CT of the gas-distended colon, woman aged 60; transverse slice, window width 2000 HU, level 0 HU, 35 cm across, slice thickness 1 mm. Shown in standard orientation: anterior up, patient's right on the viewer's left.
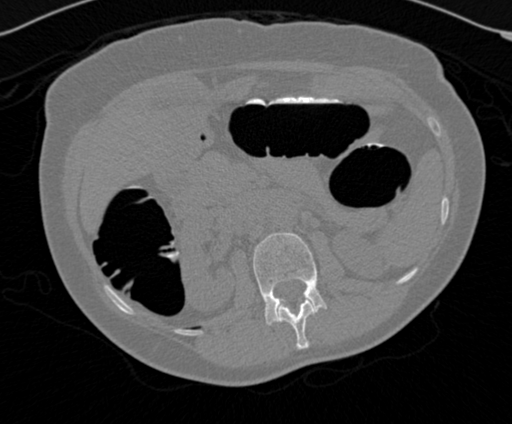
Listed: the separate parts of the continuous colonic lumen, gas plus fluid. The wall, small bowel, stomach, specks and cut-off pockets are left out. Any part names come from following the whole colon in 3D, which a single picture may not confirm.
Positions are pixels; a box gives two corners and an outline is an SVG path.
Position: prone, as the fluid layers on the anterior side.
Level: about 9 cm above the top of the iliac crests. Colon lumen: 3 pieces.
Colon, on the patient's right, at outline M132 189L146 193L132 202L154 200L170 227L173 238L158 247L157 255L178 264L183 304L176 313L161 314L133 299V277L116 288L111 279L121 269L106 275L102 268L108 262L99 264L96 259L93 243L100 237L110 203L121 191Z: 4.2 cm wide, gas, with bright residue at its wall. Colon, across the midline, at x1=229 y1=97 x2=368 y2=157: 4.0 cm wide, 10% of it is fluid, contrast-tagged, about 700 HU, up to 8 mm deep, fluid at x1=245 y1=97 x2=341 y2=107. Colon, on the patient's left, at x1=330 y1=146 x2=410 y2=206: 3.9 cm wide, gas, with bright residue at its wall.
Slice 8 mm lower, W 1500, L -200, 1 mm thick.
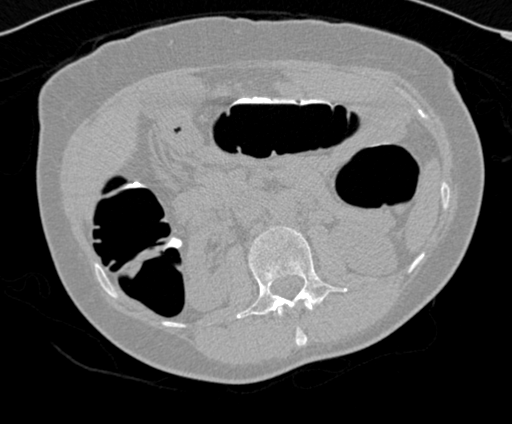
Colon lumen: 5 pieces.
Colon, on the patient's right, at x1=93 y1=188 x2=169 y2=270: 4.0 cm wide, gas-filled; some tagged residue lies along the wall. Colon, on the patient's right, at x1=103 y1=177 x2=125 y2=192: 0.7 cm wide, no fluid. Colon, on the patient's right, at outline M169 248L175 249L179 255L180 261L175 262L173 266L181 275L183 304L178 313L165 316L127 294L121 287L119 278L133 279L145 261L161 256L162 252Z: 3.2 cm wide, gas-filled; some tagged residue lies along the wall. Colon, across the midline, at x1=214 y1=98 x2=357 y2=157: 3.8 cm wide, fluid fills about 10%, tagged bright, near 600 HU, up to 6 mm deep, fluid at x1=234 y1=98 x2=327 y2=106. Colon, on the patient's left, at x1=336 y1=145 x2=418 y2=207: 3.9 cm wide, gas only.
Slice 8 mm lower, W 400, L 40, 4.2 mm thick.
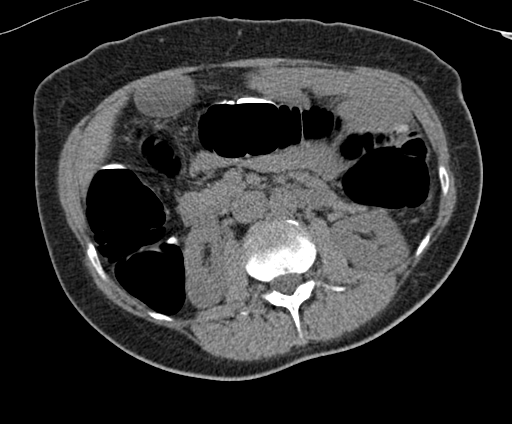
Colon lumen: 8 pieces.
Colon, on the patient's right, at x1=87 y1=165 x2=163 y2=258: 3.9 cm wide, a little fluid, tagged (380 HU), up to 4 mm deep, fluid at x1=102 y1=165 x2=123 y2=170. Colon, on the patient's right, at x1=116 y1=246 x2=183 y2=308: 3.3 cm wide, filled with gas. Colon, on the patient's right, at x1=151 y1=147 x2=170 y2=167: 0.9 cm wide, gas-filled, no fluid. Colon, on the patient's right, at x1=202 y1=98 x2=278 y2=156: 3.7 cm wide, fluid fills about 5%, contrast-tagged, about 540 HU, up to 5 mm deep, fluid at x1=222 y1=98 x2=269 y2=105. Colon, near the midline, at x1=280 y1=107 x2=299 y2=145: 1.1 cm wide, gas-filled, no fluid. Colon, near the midline, at x1=304 y1=110 x2=330 y2=133: 1.1 cm wide, gas-filled, no fluid. Colon, on the patient's left, at x1=346 y1=149 x2=426 y2=206: 3.7 cm wide, gas-filled, no fluid. Colon, on the patient's left, at x1=404 y1=140 x2=424 y2=153: 0.9 cm wide, no fluid.